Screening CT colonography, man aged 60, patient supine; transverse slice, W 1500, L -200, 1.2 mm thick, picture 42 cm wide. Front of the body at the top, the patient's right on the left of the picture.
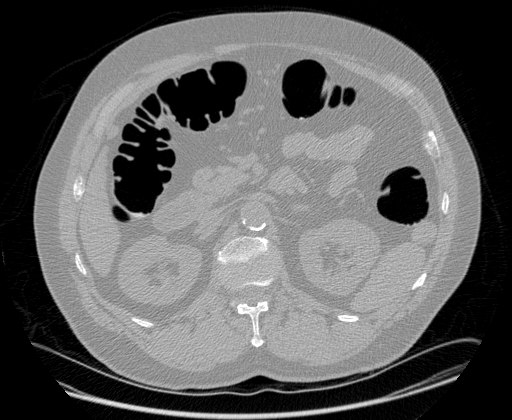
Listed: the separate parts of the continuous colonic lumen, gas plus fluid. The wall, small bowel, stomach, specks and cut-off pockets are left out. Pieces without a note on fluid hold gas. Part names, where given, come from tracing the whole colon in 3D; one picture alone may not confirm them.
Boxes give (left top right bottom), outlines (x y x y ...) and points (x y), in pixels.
Height: about 9 cm above the iliac crests. The open lumen of the colon shows in 9 places.
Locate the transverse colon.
On the patient's right, outline (217 62 237 63 245 72 244 87 234 99 233 110 224 116 220 109 219 119 215 122 206 112 203 115 207 121 204 129 191 128 189 117 182 125 169 104 159 95 158 87 168 79 177 87 183 75 200 69 215 85 210 71), 3.3 cm wide; on the patient's left, (283 60 325 117), 3.2 cm wide; on the patient's left, (329 86 340 106), 0.8 cm wide; on the patient's left, (343 88 354 104), 0.9 cm wide.
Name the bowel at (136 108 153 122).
Hepatic flexure, 0.6 cm wide.
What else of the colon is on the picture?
Hepatic flexure running into the ascending colon, on the patient's right, outline (134 119 159 131 166 129 168 139 161 136 155 138 166 146 155 148 157 151 170 149 174 156 171 166 156 164 159 171 170 172 170 177 161 183 161 191 150 211 146 212 128 209 115 193 115 182 120 182 122 177 114 174 114 159 117 156 128 161 135 158 121 152 119 147 122 144 140 145 138 141 123 138 124 127 130 124 141 133 146 131), 3.3 cm wide.
Ascending colon, on the patient's right, (113 207 128 220), 0.8 cm wide.
Hepatic flexure, on the patient's right, outline (151 94 155 96 159 105 159 113 157 116 151 113 142 104 144 100), 1.1 cm wide.
Descending colon, on the patient's left, (377 167 427 223), 3.1 cm wide.